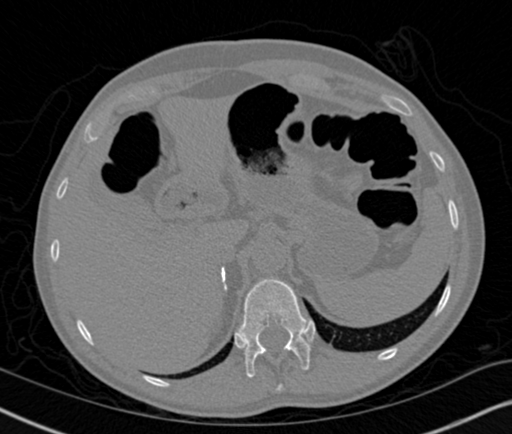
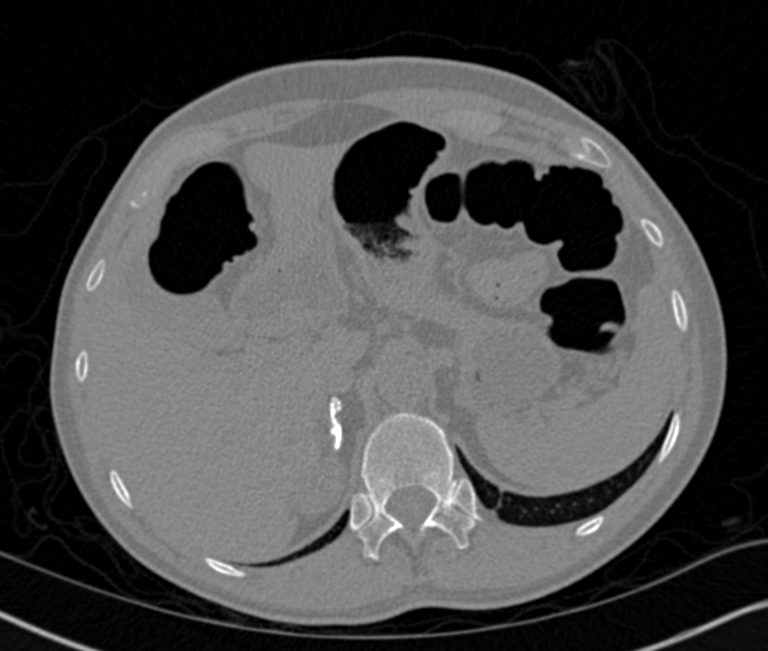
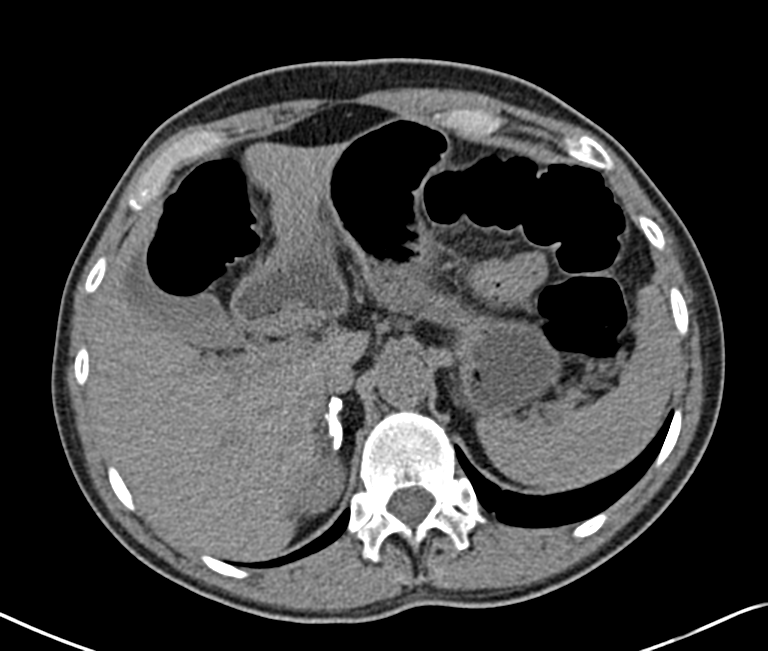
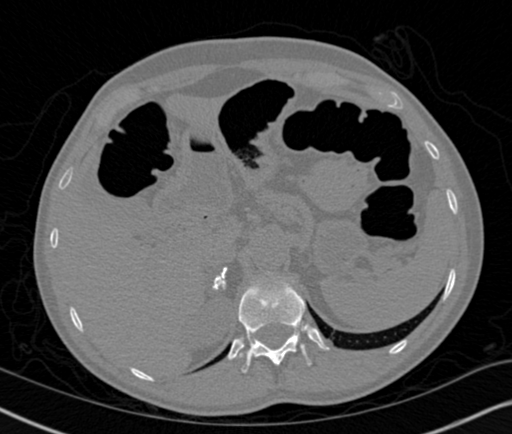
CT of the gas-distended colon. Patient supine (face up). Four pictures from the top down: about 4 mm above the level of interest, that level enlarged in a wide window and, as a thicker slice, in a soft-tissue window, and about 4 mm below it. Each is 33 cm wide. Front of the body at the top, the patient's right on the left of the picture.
Height: about 14 cm above the top of the iliac crests.
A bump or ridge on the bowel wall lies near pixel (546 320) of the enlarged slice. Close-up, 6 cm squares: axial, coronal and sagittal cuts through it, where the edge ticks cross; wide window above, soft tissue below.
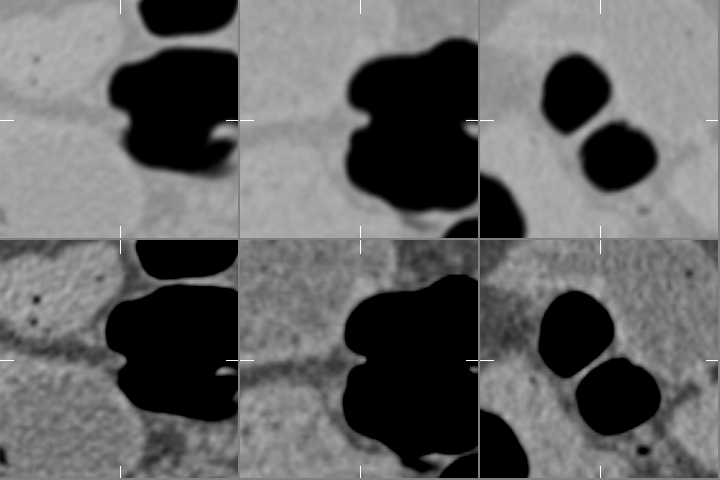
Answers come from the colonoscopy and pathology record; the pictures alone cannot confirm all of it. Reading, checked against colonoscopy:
Probably not a polyp: none was recorded in this colon on CT or at same-day colonoscopy.